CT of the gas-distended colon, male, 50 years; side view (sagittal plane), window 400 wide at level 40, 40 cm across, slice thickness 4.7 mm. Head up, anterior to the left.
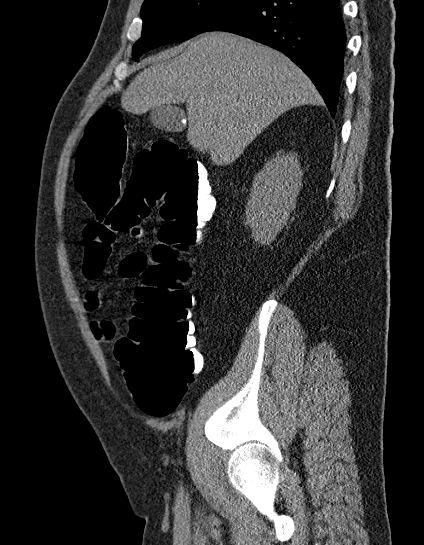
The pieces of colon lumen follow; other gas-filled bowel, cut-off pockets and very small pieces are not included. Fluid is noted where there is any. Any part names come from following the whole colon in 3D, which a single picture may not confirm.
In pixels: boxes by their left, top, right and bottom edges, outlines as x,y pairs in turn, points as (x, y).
The fluid lies against the posterior wall of the bowel, so the patient is supine (face up).
The plane lies 11 cm right of the midline. 3 separate pieces of colon lumen.
Transverse colon at (l=74, t=110, r=127, b=217): 4.0 cm wide. Right colic (hepatic) flexure running into the ascending colon at outline (161,141,186,154,182,163,192,159,202,165,209,194,215,202,209,218,193,229,198,234,189,242,166,242,160,236,163,229,180,228,164,224,180,220,178,216,165,218,161,214,167,203,167,189,153,199,153,205,143,194,140,199,148,209,147,214,141,216,137,211,138,222,128,228,114,228,111,220,106,222,124,198,138,154,146,151,150,156,153,144): 4.0 cm wide, about 15% fluid, tagged bright, near 590 HU, up to 21 mm deep, fluid at (l=194, t=162, r=215, b=228). Stretch from the ascending colon to the cecum at outline (162,247,174,252,172,259,184,273,170,281,180,286,164,291,184,291,192,298,182,307,190,315,174,320,193,324,194,344,183,350,196,350,202,365,189,373,192,380,184,382,169,412,151,414,135,400,115,346,121,339,141,344,130,335,133,319,143,319,133,309,146,303,137,296,140,290,161,288,148,284,145,275,170,264,157,260): 5.6 cm wide, fluid fills about 5%, tagged (620 HU), up to 13 mm deep, fluid at (l=185, t=310, r=190, b=316), (l=183, t=322, r=194, b=348) and (l=189, t=350, r=202, b=372).